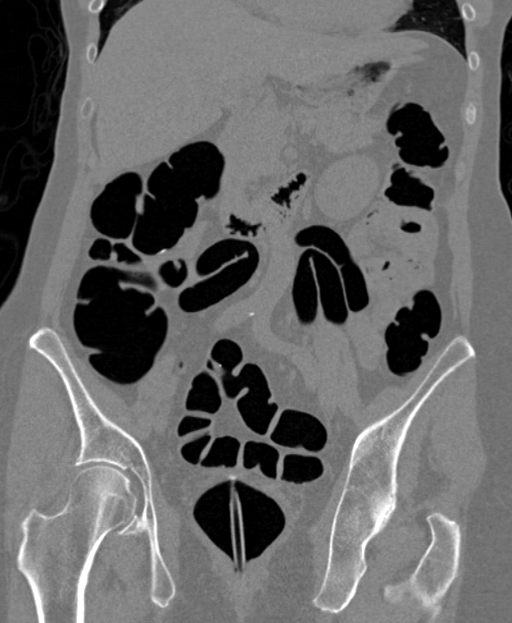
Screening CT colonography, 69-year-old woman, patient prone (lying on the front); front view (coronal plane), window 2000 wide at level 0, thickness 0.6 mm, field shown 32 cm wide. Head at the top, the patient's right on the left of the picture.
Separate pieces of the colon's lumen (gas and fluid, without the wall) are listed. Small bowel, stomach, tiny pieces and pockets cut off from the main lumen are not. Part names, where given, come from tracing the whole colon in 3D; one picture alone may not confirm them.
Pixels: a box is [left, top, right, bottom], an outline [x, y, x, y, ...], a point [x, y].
The open lumen of the colon shows in 15 places.
Cecum-ascending junction, on the patient's right, at [74, 266, 166, 383]: 3.9 cm wide, no fluid. Hepatic flexure, on the patient's right, at [91, 173, 140, 237]: 2.7 cm wide, filled with gas. Transverse colon near the hepatic flexure, on the patient's right, at outline [197, 142, 211, 143, 222, 156, 217, 190, 212, 196, 201, 193, 194, 198, 197, 208, 193, 222, 183, 228, 172, 246, 147, 254, 134, 245, 133, 238, 138, 215, 144, 214, 146, 194, 156, 199, 149, 191, 148, 180, 162, 162, 172, 169, 170, 157]: 3.0 cm wide, gas only. Sigmoid colon, on the patient's right, at [179, 417, 209, 435]: 0.8 cm wide, gas-filled, no fluid. Sigmoid colon, on the patient's right, at outline [203, 436, 209, 436, 209, 438, 200, 450, 197, 461, 193, 463, 186, 460, 182, 453, 183, 446, 191, 443, 192, 441, 202, 438]: 1.0 cm wide, gas-filled, no fluid. Sigmoid colon, on the patient's right, at [187, 374, 220, 412]: 1.7 cm wide, filled with gas. Rectum at outline [224, 482, 227, 482, 229, 486, 228, 511, 231, 550, 228, 550, 227, 553, 210, 538, 194, 515, 196, 504, 201, 496]: 2.1 cm wide, no fluid. Sigmoid colon, on the patient's right, at [201, 436, 239, 466]: 1.6 cm wide, gas only. Sigmoid colon, near the midline, at outline [223, 339, 236, 344, 241, 353, 240, 360, 231, 368, 232, 376, 237, 377, 249, 363, 258, 367, 264, 377, 269, 391, 266, 402, 274, 403, 276, 408, 263, 434, 247, 425, 238, 407, 238, 400, 249, 392, 248, 386, 245, 385, 233, 397, 228, 396, 226, 392, 223, 383, 226, 370, 212, 357, 215, 344]: 1.8 cm wide, gas-filled, no fluid. Rectum, near the midline, at outline [238, 482, 273, 500, 284, 519, 282, 529, 275, 538, 258, 555, 248, 559]: 2.5 cm wide, gas-filled; some tagged residue lies along the wall. Sigmoid colon, near the midline, at [244, 441, 277, 477]: 1.3 cm wide, filled with gas. Sigmoid colon, near the midline, at [271, 411, 326, 449]: 2.1 cm wide, no fluid. Sigmoid colon, near the midline, at [283, 455, 322, 481]: 1.6 cm wide, gas-filled, no fluid. Sigmoid-descending junction, on the patient's left, at outline [422, 290, 430, 292, 438, 304, 439, 326, 433, 337, 426, 332, 419, 334, 427, 343, 426, 351, 419, 357, 419, 364, 412, 370, 397, 374, 389, 366, 386, 331, 389, 325, 400, 324, 396, 319, 397, 313, 405, 307, 411, 311, 415, 305, 414, 297]: 2.1 cm wide, filled with gas. Descending colon running into the splenic flexure, on the patient's left, at outline [407, 104, 420, 106, 429, 115, 433, 126, 443, 138, 437, 147, 439, 150, 446, 147, 447, 156, 435, 167, 405, 161, 400, 155, 401, 147, 396, 144, 396, 139, 403, 133, 399, 129, 395, 133, 388, 129, 390, 116]: 2.4 cm wide, gas only.